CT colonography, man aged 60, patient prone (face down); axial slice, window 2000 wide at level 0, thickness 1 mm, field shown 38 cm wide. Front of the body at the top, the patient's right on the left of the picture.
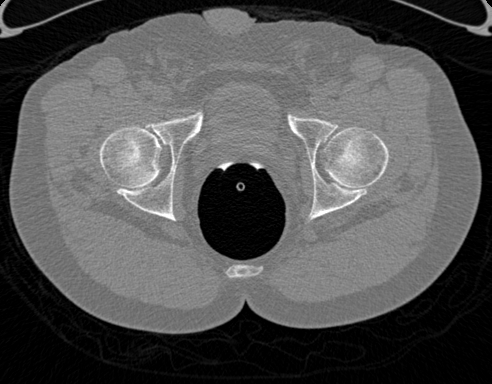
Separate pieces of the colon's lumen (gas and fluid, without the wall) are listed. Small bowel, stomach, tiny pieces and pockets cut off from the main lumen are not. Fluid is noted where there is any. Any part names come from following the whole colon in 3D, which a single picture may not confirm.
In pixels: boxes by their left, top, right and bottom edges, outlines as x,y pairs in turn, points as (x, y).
Level: about 14 cm below the top of the iliac crests. One piece of colon lumen.
1. Rectum, near the midline: (l=198, t=163, r=284, b=259); 6.6 cm wide; under 5% fluid, tagged (900 HU), up to 6 mm deep, fluid at (l=217, t=163, r=230, b=170).